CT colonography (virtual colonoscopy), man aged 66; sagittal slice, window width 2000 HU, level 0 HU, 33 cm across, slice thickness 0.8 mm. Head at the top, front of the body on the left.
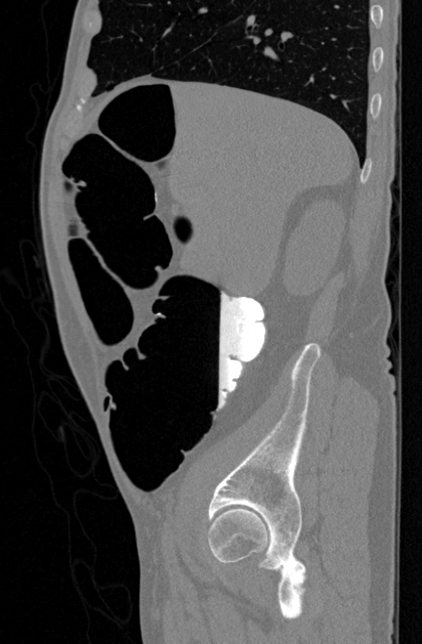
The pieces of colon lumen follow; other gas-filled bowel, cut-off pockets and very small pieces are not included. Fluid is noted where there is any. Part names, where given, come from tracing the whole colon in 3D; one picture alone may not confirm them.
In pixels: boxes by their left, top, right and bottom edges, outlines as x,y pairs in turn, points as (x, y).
Patient supine (face up): fluid settles along the back wall.
The plane lies 8 cm right of the midline. The open lumen of the colon shows in 5 places.
Colon at outline (89,134,102,137,137,165,153,187,154,208,142,219,155,216,161,222,171,256,165,267,153,267,156,277,147,287,126,284,107,265,88,238,90,230,77,210,76,197,81,191,78,186,85,187,87,183,67,176,63,163,74,145): 5.2 cm wide. Colon at outline (74,239,85,243,100,266,122,289,130,304,130,329,115,343,107,344,100,338,86,309,69,255,69,242): 3.2 cm wide. Colon at (l=99, t=84, r=174, b=161): 5.1 cm wide. Colon at outline (184,275,210,284,227,296,250,297,259,302,265,312,265,341,257,356,237,358,250,360,243,362,237,386,227,393,221,409,209,412,216,418,210,420,207,431,186,451,180,448,183,458,176,469,156,487,145,490,131,480,115,451,110,417,117,405,106,385,106,374,116,360,125,371,129,370,123,357,129,349,135,350,139,360,147,356,140,351,139,339,157,323,156,319,167,316,161,311,154,312,153,305,156,300,170,297,159,294,170,278): 7.3 cm wide, 20% of it is fluid, tagged (1060 HU), up to 41 mm deep, fluid at (l=214, t=291, r=266, b=410). Colon at (l=175, t=218, r=190, b=241): 1.1 cm wide.